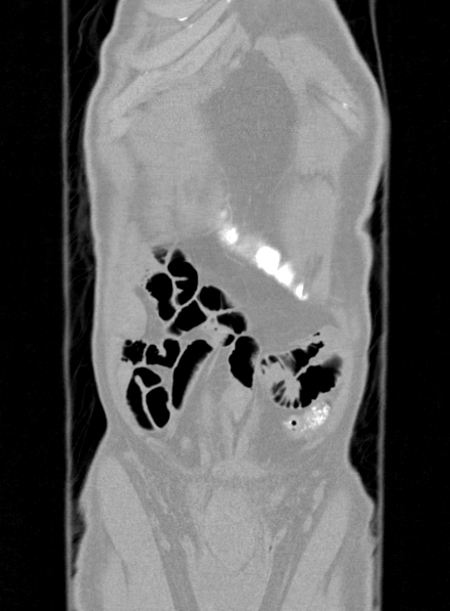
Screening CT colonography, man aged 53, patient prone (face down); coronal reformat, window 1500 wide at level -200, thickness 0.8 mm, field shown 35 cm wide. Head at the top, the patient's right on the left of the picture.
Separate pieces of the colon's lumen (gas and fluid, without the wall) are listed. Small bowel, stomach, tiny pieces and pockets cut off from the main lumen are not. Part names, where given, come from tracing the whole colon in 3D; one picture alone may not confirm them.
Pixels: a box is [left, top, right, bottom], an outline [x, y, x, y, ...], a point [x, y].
One piece of colon lumen.
Transverse colon, on the patient's left, at outline [224, 222, 229, 222, 236, 227, 240, 234, 238, 245, 241, 245, 248, 237, 256, 239, 257, 242, 261, 239, 265, 245, 276, 248, 282, 254, 280, 261, 290, 262, 296, 271, 294, 282, 303, 283, 303, 293, 308, 295, 306, 300, 299, 300, 289, 288, 278, 284, 270, 275, 257, 268, 246, 255, 250, 252, 249, 247, 247, 251, 237, 251, 231, 250, 229, 245, 224, 244, 220, 232]: 2.0 cm wide, fluid-filled, almost no gas, tagged (650 HU).